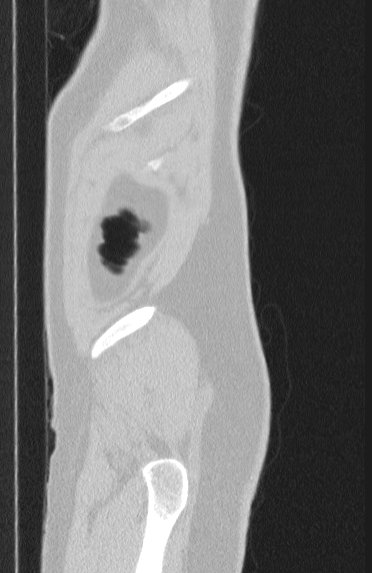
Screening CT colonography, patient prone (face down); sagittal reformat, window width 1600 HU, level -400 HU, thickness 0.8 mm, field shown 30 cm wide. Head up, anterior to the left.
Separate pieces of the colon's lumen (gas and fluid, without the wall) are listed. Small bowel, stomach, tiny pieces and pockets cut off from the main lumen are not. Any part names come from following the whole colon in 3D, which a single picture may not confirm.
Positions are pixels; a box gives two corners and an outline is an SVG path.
The plane lies 15 cm right of the midline. The open lumen of the colon shows in one place.
1. Ascending colon near the cecum: x1=101 y1=212 x2=136 y2=265; 2.4 cm wide; no fluid.